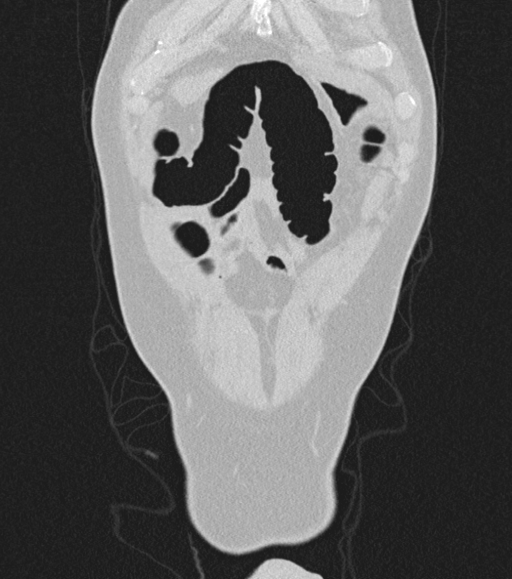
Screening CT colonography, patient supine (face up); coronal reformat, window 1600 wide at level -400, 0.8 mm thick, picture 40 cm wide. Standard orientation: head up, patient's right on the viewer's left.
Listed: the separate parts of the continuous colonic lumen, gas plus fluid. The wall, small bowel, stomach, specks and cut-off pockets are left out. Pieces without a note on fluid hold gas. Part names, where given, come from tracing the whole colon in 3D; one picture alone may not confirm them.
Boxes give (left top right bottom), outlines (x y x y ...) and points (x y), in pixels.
5 separate pieces of colon lumen.
Transverse colon, across the midline, at outline (268 60 286 65 302 78 331 131 333 148 323 153 333 155 336 161 331 191 322 194 322 201 331 205 328 231 313 243 307 242 307 234 293 233 288 225 292 220 284 219 280 210 283 202 278 200 273 183 275 162 259 115 262 93 256 84 253 109 243 106 252 116 247 134 236 136 239 148 228 144 238 161 219 195 201 204 169 206 153 192 159 160 167 164 182 157 188 168 193 166 192 159 204 136 205 106 212 88 234 69): 4.8 cm wide. Transverse colon, on the patient's right, at (155 130 178 155): 1.8 cm wide. Cecum, on the patient's right, at (176 222 208 256): 2.0 cm wide. Transverse colon, on the patient's left, at (362 146 378 160): 0.9 cm wide. Transverse colon, on the patient's left, at (364 128 383 142): 1.0 cm wide.